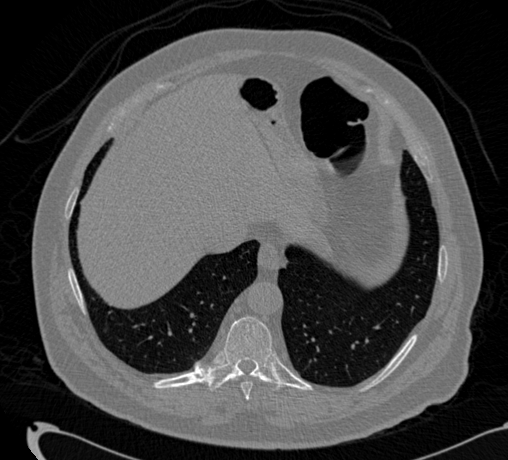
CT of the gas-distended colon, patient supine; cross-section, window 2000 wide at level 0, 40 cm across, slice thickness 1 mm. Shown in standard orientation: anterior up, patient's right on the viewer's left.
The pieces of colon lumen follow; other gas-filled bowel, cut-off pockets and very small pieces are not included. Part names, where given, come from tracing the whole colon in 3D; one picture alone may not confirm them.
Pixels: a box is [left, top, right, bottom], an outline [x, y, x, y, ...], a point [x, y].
Height: about 20 cm above the iliac crests. Colon lumen: one piece.
1. Splenic flexure, on the patient's left: [300, 77, 367, 162]; 3.9 cm wide; no fluid.
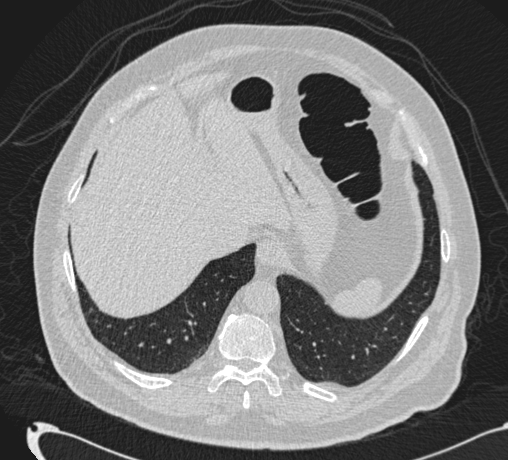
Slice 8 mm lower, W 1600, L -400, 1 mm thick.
2 separate pieces of colon lumen.
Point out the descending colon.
Descending colon running into the splenic flexure, on the patient's left, [299, 74, 380, 202], 3.9 cm wide, no fluid; on the patient's left, [357, 201, 378, 218], 1.2 cm wide, gas-filled, no fluid.
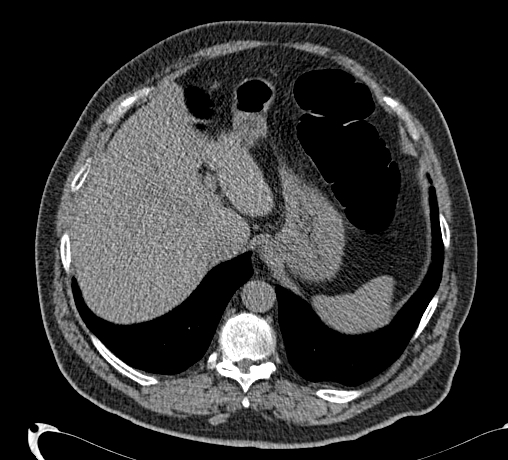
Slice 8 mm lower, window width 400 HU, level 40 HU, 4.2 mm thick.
Colon lumen: 2 pieces.
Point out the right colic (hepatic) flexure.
On the patient's right, [192, 96, 205, 105], 0.6 cm wide, gas-filled, no fluid.
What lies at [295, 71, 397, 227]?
Descending colon running into the splenic flexure, 4.4 cm wide, gas-filled, no fluid.